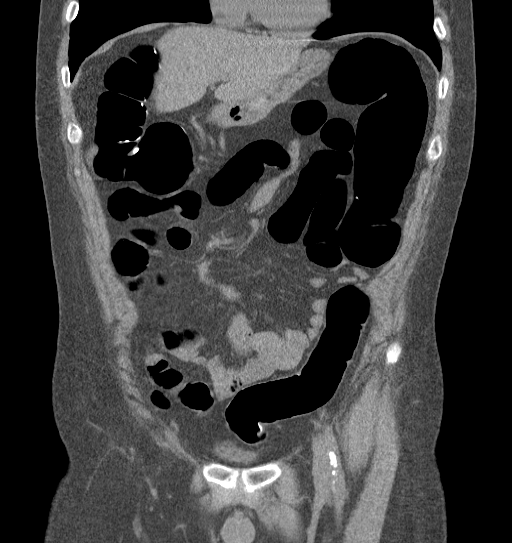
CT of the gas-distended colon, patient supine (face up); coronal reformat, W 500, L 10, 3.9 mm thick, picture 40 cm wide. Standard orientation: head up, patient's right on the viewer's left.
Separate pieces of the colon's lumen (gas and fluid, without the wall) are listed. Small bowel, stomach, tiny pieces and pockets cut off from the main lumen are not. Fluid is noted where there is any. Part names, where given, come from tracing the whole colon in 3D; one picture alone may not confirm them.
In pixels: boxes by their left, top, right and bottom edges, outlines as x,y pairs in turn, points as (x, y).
Colon lumen: 6 pieces.
Transverse colon running into the right colic (hepatic) flexure, on the patient's right, at outline (107,92,140,103,144,108,142,122,130,125,140,129,138,135,113,143,118,147,133,143,124,157,131,158,140,151,147,130,154,125,173,124,182,130,190,158,181,168,183,181,176,188,166,192,148,190,138,179,126,178,125,163,118,179,99,173,98,106,101,95): 3.7 cm wide, gas-filled; some tagged residue lies along the wall. Transverse colon, on the patient's right, at (l=106, t=59, r=150, b=97): 2.3 cm wide. Ascending colon near the cecum, on the patient's right, at (l=113, t=241, r=145, b=273): 2.2 cm wide. Transverse colon, on the patient's right, at (l=134, t=50, r=154, b=68): 1.2 cm wide. Sigmoid colon near the descending colon, on the patient's left, at outline (344,288,362,294,367,309,364,320,355,325,359,327,355,345,350,357,341,359,344,368,329,397,308,411,269,421,258,419,255,439,246,441,227,419,231,403,245,389,302,375,327,327,330,298): 2.9 cm wide. Descending colon running into the splenic flexure, on the patient's left, at outline (366,39,381,40,404,50,417,69,426,99,423,132,394,211,382,221,360,226,397,227,392,254,374,265,349,257,340,243,339,232,359,199,355,143,360,117,386,98,389,90,365,102,359,102,356,96,352,101,344,100,335,93,330,77,338,54): 5.0 cm wide.